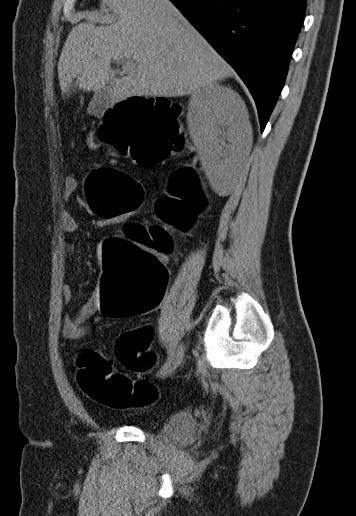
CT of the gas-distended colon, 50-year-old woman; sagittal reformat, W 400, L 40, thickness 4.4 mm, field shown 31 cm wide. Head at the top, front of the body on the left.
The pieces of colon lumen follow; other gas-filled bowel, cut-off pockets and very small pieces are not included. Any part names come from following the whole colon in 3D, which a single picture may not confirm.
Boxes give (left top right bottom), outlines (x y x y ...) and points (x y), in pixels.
Patient prone: fluid settles along the anterior wall.
The plane lies 6 cm right of the midline. Colon lumen: 9 pieces.
1. Sigmoid colon: outline (86 354 95 355 108 363 111 361 108 363 109 370 102 376 104 383 114 375 120 375 130 382 128 405 116 407 106 404 95 399 82 388 78 380 78 373 90 366 88 363 80 364 79 359); 2.3 cm wide; no fluid.
2. Transverse colon: (86 168 142 216); 3.9 cm wide; filled with gas.
3. Cecum: (93 238 167 316); 5.3 cm wide; about 5% fluid, not tagged, about 60 HU, up to 8 mm deep, fluid at (99 241 103 270) and (93 286 101 312).
4. Transverse colon running into the hepatic flexure: (102 97 178 166); 4.0 cm wide; gas-filled, no fluid.
5. Sigmoid colon: outline (145 328 151 329 151 338 146 346 139 346 135 349 134 361 136 363 143 358 149 358 152 361 147 368 139 370 129 368 116 354 117 340 127 333); 1.8 cm wide; no fluid.
6. Cecum near the ascending colon: outline (131 226 144 229 152 244 138 240 131 236 127 230); 1.1 cm wide; gas only.
7. Sigmoid colon: (133 382 155 403); 1.6 cm wide; filled with gas.
8. Upper cecum or lowest ascending colon: outline (154 230 160 230 165 235 168 239 168 247 163 248 159 246 152 233); 1.0 cm wide; filled with gas.
9. Ascending colon: outline (180 170 192 172 200 200 193 217 184 225 168 222 160 216 157 210 159 201 164 198 181 202 187 201 185 198 171 192 172 176); 2.2 cm wide; gas-filled, no fluid.